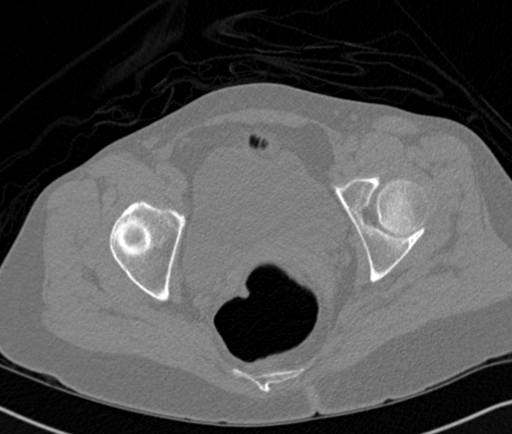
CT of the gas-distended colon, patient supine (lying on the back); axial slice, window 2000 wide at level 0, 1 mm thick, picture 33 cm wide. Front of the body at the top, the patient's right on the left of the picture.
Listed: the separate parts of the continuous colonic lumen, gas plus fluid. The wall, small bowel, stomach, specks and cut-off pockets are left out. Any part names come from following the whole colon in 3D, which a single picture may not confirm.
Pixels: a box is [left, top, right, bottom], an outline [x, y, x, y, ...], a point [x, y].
Height: about 12 cm below the top of the iliac crests. One piece of colon lumen.
| Part | Side | Place | Width | Content |
| --- | --- | --- | --- | --- |
| colon | near the midline | outline [267, 266, 276, 268, 311, 293, 317, 307, 315, 321, 296, 345, 244, 360, 230, 351, 214, 319, 227, 302, 238, 297, 246, 299, 250, 295, 249, 276, 259, 267] | 4.5 cm | gas-filled, no fluid |
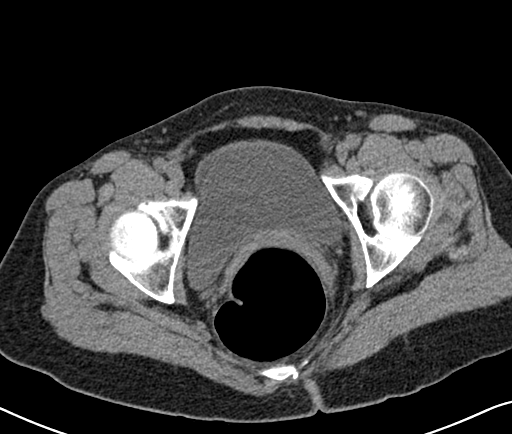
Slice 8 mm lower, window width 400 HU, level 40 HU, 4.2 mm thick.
Colon lumen: one piece.
| Part | Side | Place | Width | Content |
| --- | --- | --- | --- | --- |
| colon | near the midline | [216, 252, 323, 358] | 5.1 cm | filled with gas |
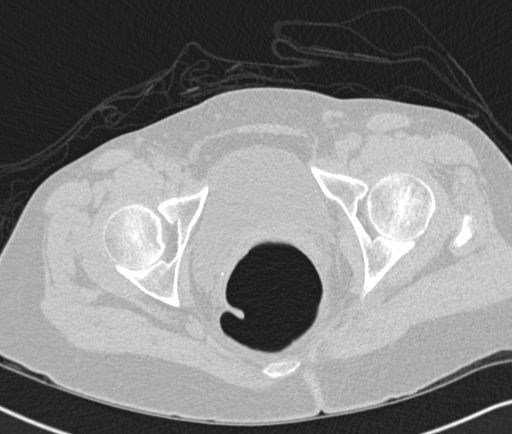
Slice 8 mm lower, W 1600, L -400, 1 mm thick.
One piece of colon lumen.
| Part | Side | Place | Width | Content |
| --- | --- | --- | --- | --- |
| colon | near the midline | [221, 244, 321, 351] | 5.3 cm | filled with gas |